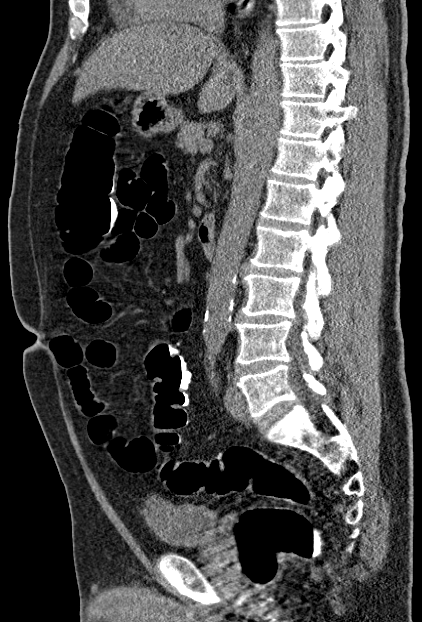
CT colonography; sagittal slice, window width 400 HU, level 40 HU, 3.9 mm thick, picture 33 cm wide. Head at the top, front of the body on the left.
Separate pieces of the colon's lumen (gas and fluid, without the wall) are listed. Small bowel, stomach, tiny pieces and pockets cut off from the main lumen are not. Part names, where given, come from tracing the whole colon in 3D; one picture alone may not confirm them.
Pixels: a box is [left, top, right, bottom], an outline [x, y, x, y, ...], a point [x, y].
Patient supine: fluid settles along the posterior wall.
The plane lies 1 cm left of the midline. The open lumen of the colon shows in 7 places.
1. Transverse colon: [56, 126, 116, 251]; 3.7 cm wide; a little fluid, contrast-tagged, about 1060 HU, up to 5 mm deep, fluid at [110, 202, 116, 221].
2. Transverse colon: [85, 112, 116, 133]; 1.3 cm wide; gas only.
3. Sigmoid colon: outline [162, 345, 174, 350, 167, 356, 171, 360, 181, 358, 185, 363, 185, 370, 190, 374, 187, 386, 176, 388, 183, 396, 183, 402, 176, 401, 167, 405, 170, 409, 181, 410, 185, 414, 184, 423, 176, 426, 157, 426, 155, 421, 155, 408, 158, 403, 156, 398, 159, 395, 155, 387, 164, 379, 159, 375, 150, 377, 147, 359, 155, 347]; 1.9 cm wide; 10% of it is fluid, tagged (1000 HU), up to 11 mm deep, fluid at [167, 347, 174, 354] and [177, 359, 190, 387].
4. Sigmoid colon: [159, 434, 177, 443]; 0.7 cm wide; no fluid.
5. Sigmoid colon: [162, 463, 171, 478]; 0.5 cm wide; filled with gas.
6. Sigmoid colon near the rectum: outline [232, 448, 248, 450, 264, 463, 287, 472, 301, 485, 306, 497, 299, 500, 258, 492, 255, 489, 255, 472, 245, 480, 244, 487, 229, 488, 223, 493, 216, 488, 209, 492, 206, 484, 198, 485, 189, 493, 174, 491, 169, 486, 170, 476, 184, 463, 202, 464, 209, 471, 215, 461, 222, 479, 227, 467, 224, 457]; 2.3 cm wide; gas only.
7. Rectum: outline [254, 510, 286, 511, 298, 516, 315, 530, 319, 539, 318, 554, 305, 555, 293, 549, 274, 549, 271, 551, 274, 559, 272, 575, 263, 581, 254, 579, 243, 565, 240, 535, 236, 529, 242, 517]; 3.4 cm wide; 5% of it is fluid, tagged bright, near 620 HU, up to 8 mm deep, fluid at [310, 529, 319, 555].